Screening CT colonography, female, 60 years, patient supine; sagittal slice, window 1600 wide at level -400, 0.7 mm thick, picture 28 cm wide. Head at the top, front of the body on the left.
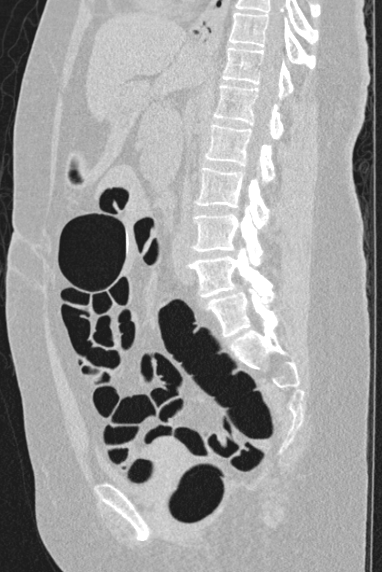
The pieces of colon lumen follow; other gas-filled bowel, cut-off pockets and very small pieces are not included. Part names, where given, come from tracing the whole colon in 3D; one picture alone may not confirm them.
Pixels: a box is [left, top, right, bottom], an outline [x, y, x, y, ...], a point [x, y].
The plane lies 1 cm right of the midline. 3 separate pieces of colon lumen.
Transverse colon at [59, 214, 125, 291]: 4.9 cm wide, gas, with bright residue at its wall. Sigmoid colon near the rectum at outline [175, 299, 192, 312, 191, 323, 195, 326, 191, 332, 195, 334, 202, 327, 207, 330, 218, 346, 215, 353, 224, 353, 233, 362, 235, 366, 229, 373, 234, 376, 242, 372, 253, 380, 252, 391, 259, 392, 270, 417, 268, 436, 251, 437, 241, 431, 229, 415, 230, 408, 203, 389, 195, 375, 187, 372, 183, 362, 166, 348, 159, 312]: 2.7 cm wide, filled with gas. Rectum at [170, 464, 222, 521]: 3.2 cm wide, gas only.